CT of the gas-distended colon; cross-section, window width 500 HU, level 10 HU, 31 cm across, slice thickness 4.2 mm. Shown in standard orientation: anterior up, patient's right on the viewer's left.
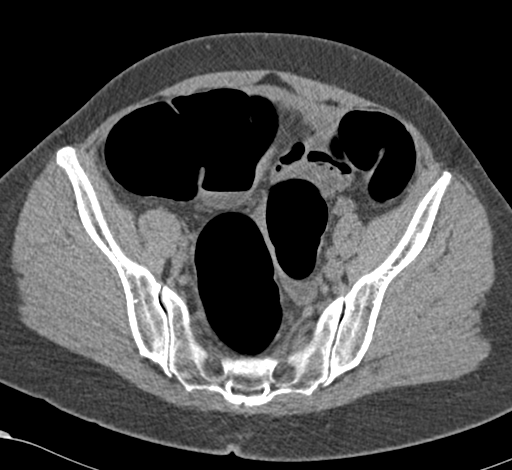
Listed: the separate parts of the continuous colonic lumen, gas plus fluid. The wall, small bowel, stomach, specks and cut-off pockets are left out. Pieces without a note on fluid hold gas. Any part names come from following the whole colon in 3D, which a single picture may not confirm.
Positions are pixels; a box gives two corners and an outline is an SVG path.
The fluid lies against the back wall of the bowel, so the patient is supine (lying on the back).
The slice lies about 8 cm below the iliac crests. 4 separate pieces of colon lumen.
Colonic loop, on the patient's right, at x1=106 y1=90 x2=274 y2=208: 5.2 cm wide, fluid fills about 5%, untagged (10 HU), up to 13 mm deep, fluid at x1=203 y1=188 x2=248 y2=208. Colonic loop, near the midline, at x1=196 y1=215 x2=279 y2=349: 4.5 cm wide. Colonic loop, on the patient's left, at x1=267 y1=181 x2=326 y2=276: 3.5 cm wide. Colonic loop, on the patient's left, at outline M352 112L387 116L400 124L410 139L414 156L412 169L402 187L392 196L381 198L371 190L372 179L390 148L387 142L374 152L372 163L366 167L356 165L349 156L340 127L342 120Z: 2.6 cm wide.
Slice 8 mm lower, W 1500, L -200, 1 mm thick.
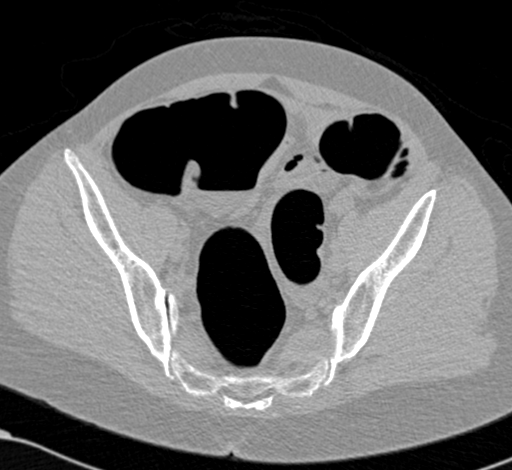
The open lumen of the colon shows in 4 places.
Colonic loop, on the patient's right, at x1=113 y1=91 x2=285 y2=214: 4.5 cm wide, about 10% fluid, untagged (0 HU), up to 17 mm deep, fluid at x1=196 y1=187 x2=255 y2=214. Colonic loop, near the midline, at x1=197 y1=228 x2=284 y2=365: 5.0 cm wide. Colonic loop, on the patient's left, at x1=272 y1=190 x2=323 y2=283: 2.8 cm wide. Colonic loop, on the patient's left, at x1=320 y1=114 x2=399 y2=179: 3.1 cm wide.
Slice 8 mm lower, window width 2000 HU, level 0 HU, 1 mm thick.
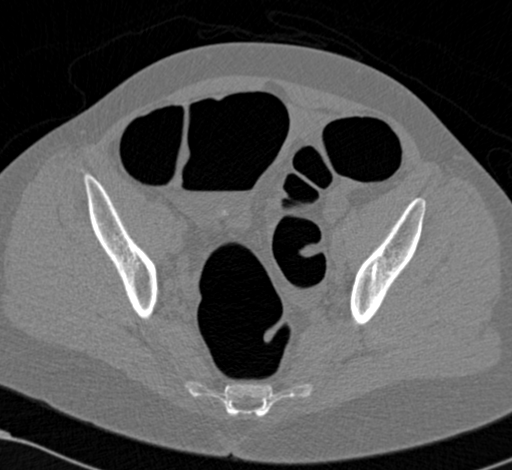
7 separate pieces of colon lumen.
Colonic loop, on the patient's right, at x1=120 y1=106 x2=182 y2=184: 3.5 cm wide. Colonic loop, near the midline, at x1=182 y1=92 x2=288 y2=217: 5.2 cm wide, 20% of it is fluid, not tagged, about 10 HU, up to 18 mm deep, fluid at x1=182 y1=188 x2=253 y2=217. Colonic loop, near the midline, at x1=198 y1=245 x2=288 y2=377: 4.6 cm wide. Colonic loop, on the patient's left, at x1=273 y1=217 x2=325 y2=286: 2.0 cm wide. Colonic loop, on the patient's left, at outline M290 174L295 175L314 189L317 192V197L312 201L292 199L291 203H287L284 205L285 199L290 201L292 199L284 188L286 179Z: 1.2 cm wide. Colonic loop, on the patient's left, at outline M308 146L316 151L331 176V180L325 187L319 186L294 167L293 160L296 153L302 148Z: 1.6 cm wide. Colonic loop, on the patient's left, at x1=323 y1=117 x2=400 y2=181: 3.9 cm wide.